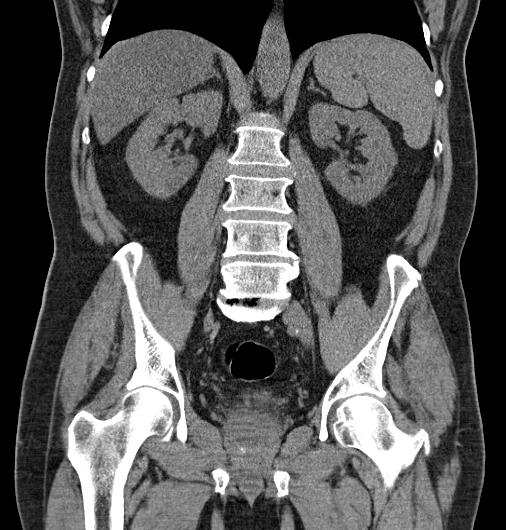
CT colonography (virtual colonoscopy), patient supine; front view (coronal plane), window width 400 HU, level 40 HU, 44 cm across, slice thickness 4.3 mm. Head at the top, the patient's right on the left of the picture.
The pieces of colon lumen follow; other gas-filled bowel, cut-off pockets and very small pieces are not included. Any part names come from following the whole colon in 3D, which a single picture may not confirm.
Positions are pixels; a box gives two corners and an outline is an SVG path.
Colon lumen: one piece.
1. Rectosigmoid region, near the midline: x1=232 y1=343 x2=273 y2=378; 2.7 cm wide; no fluid.